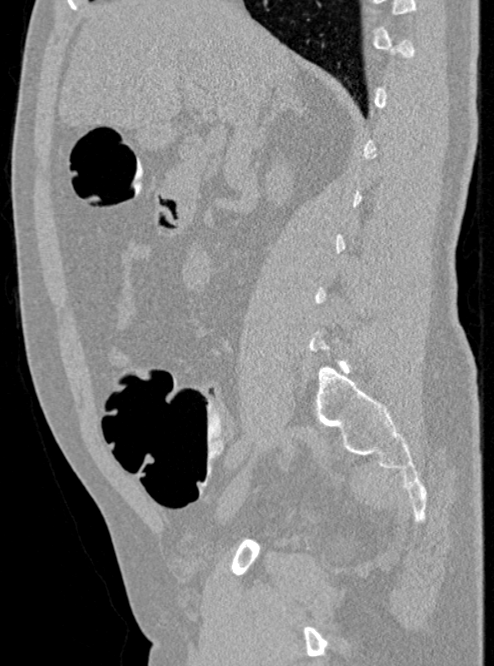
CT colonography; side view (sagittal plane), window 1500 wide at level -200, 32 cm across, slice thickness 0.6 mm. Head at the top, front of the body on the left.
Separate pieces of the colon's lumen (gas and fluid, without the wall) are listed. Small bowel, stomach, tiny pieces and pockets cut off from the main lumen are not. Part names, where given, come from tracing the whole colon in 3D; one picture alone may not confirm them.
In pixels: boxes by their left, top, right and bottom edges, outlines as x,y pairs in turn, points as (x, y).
The fluid lies against the posterior wall of the bowel, so the patient is supine.
The plane lies 4 cm right of the midline. 2 separate pieces of colon lumen.
| Part | Place | Width | Content |
| --- | --- | --- | --- |
| right colic (hepatic) flexure | (l=70, t=128, r=141, b=204) | 3.6 cm | 5% of it is fluid, contrast-tagged, about 430 HU, up to 8 mm deep, fluid at (l=130, t=160, r=141, b=194) |
| cecum | outline (152,371,167,372,171,377,171,390,164,396,166,403,184,389,191,389,203,401,210,399,220,418,216,438,223,442,223,447,211,461,207,480,195,482,195,500,180,507,160,504,140,480,146,476,143,471,147,464,155,462,152,454,144,454,135,472,126,470,113,453,116,443,107,442,102,427,104,417,118,413,116,407,106,410,106,403,113,393,120,393,127,386,122,379,134,376,149,381) | 4.4 cm | about 10% fluid, tagged (300 HU), up to 12 mm deep, fluid at (l=205, t=399, r=223, b=478) |